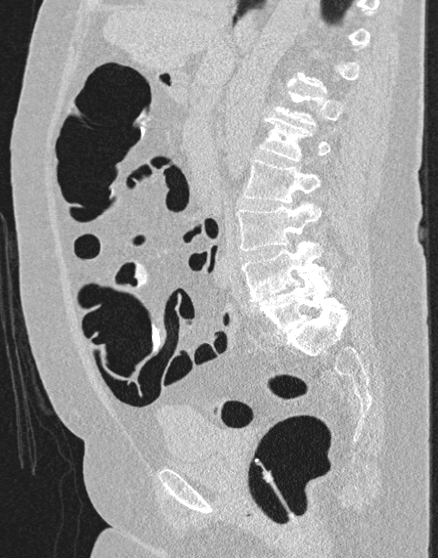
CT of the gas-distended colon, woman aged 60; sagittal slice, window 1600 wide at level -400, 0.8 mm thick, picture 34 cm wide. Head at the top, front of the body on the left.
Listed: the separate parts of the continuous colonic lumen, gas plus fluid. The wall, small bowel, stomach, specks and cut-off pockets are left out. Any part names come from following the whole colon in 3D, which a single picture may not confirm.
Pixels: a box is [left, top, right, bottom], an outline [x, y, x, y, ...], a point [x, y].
The fluid lies against the posterior wall of the bowel, so the patient is supine (face up).
The plane lies 2 cm left of the midline. Colon lumen: 6 pieces.
| Part | Place | Width | Content |
| --- | --- | --- | --- |
| transverse colon near the right colic (hepatic) flexure | outline [106, 63, 137, 72, 148, 84, 150, 100, 141, 110, 143, 115, 132, 122, 133, 127, 144, 129, 143, 135, 114, 165, 116, 174, 107, 186, 111, 202, 95, 217, 81, 221, 71, 214, 71, 208, 84, 206, 67, 201, 58, 181, 56, 143, 69, 116, 84, 116, 76, 98, 88, 77] | 4.8 cm | a little fluid, contrast-tagged, about 730 HU, up to 4 mm deep, fluid at [140, 128, 144, 135] |
| cecum | outline [91, 284, 132, 296, 147, 311, 150, 327, 157, 331, 159, 343, 134, 364, 134, 370, 127, 377, 107, 366, 106, 344, 92, 341, 99, 332, 94, 331, 89, 337, 84, 333, 85, 315, 102, 305, 99, 302, 85, 307, 79, 302, 79, 292] | 4.1 cm | under 5% fluid, contrast-tagged, about 1760 HU, up to 7 mm deep, fluid at [151, 328, 159, 347] |
| sigmoid colon | [222, 401, 252, 427] | 2.0 cm | gas-filled, no fluid |
| rectum | outline [253, 462, 256, 466, 259, 466, 262, 469, 260, 477, 268, 483, 278, 502, 285, 510, 285, 516, 287, 517, 286, 521, 277, 522, 274, 520, 256, 502, 252, 495, 252, 490, 249, 485, 249, 471] | 1.6 cm | gas, with bright residue at its wall |
| rectum | outline [300, 416, 313, 417, 328, 430, 330, 438, 325, 452, 329, 468, 305, 482, 305, 508, 303, 513, 296, 514, 275, 482, 272, 470, 266, 469, 255, 454, 263, 437, 275, 425] | 4.8 cm | filled with gas |
| upper rectum or lowest sigmoid colon | [269, 375, 305, 397] | 1.6 cm | gas-filled, no fluid |